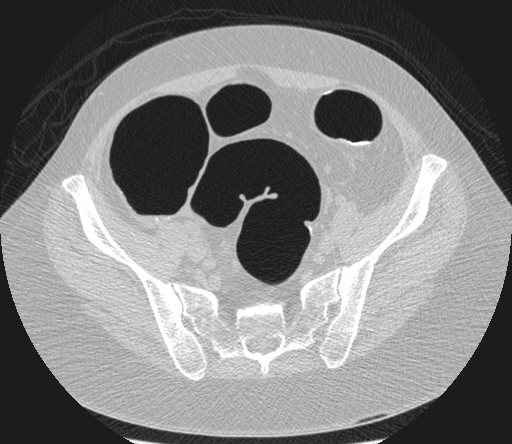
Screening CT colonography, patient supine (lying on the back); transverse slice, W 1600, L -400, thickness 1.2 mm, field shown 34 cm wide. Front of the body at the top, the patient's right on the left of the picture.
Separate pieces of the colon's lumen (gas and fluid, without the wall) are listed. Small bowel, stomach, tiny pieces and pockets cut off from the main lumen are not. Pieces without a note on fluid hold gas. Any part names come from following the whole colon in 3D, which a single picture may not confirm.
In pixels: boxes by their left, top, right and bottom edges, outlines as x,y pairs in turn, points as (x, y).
The slice lies about 6 cm below the top of the iliac crests. 4 separate pieces of colon lumen.
1. Cecum, on the patient's right: (l=110, t=96, r=208, b=225); 6.1 cm wide; a little fluid, up to 7 mm deep, fluid at (l=141, t=215, r=159, b=225).
2. Sigmoid colon, across the midline: outline (257,139,283,143,299,154,313,171,320,195,316,216,302,222,309,239,298,264,286,278,270,283,244,267,237,243,251,206,276,199,277,192,268,193,271,188,266,185,262,193,252,198,240,193,242,206,224,226,210,223,191,205,210,158,227,145); 4.4 cm wide.
3. Sigmoid colon, near the midline: (l=206, t=84, r=270, b=135); 3.1 cm wide.
4. Sigmoid colon, on the patient's left: (l=315, t=90, r=381, b=141); 3.1 cm wide; gas, with bright residue at its wall.
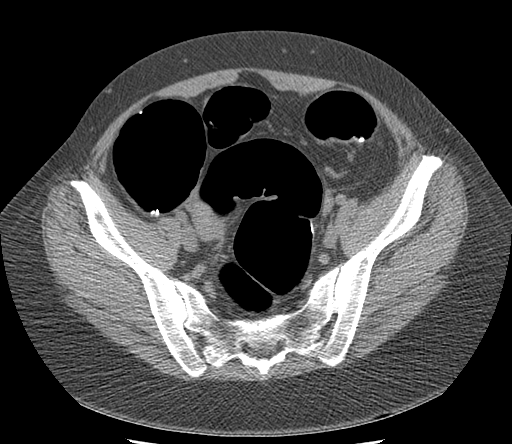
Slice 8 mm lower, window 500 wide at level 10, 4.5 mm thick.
The open lumen of the colon shows in 6 places.
1. Cecum, on the patient's right: (l=114, t=101, r=204, b=213); 5.7 cm wide; a trace of fluid.
2. Sigmoid colon, near the midline: outline (256,140,272,140,296,150,310,164,320,185,315,214,293,214,308,222,310,244,302,272,282,292,253,275,235,252,235,239,249,209,259,202,274,202,279,195,265,194,267,188,263,186,258,195,232,194,222,207,203,193,217,157); 4.8 cm wide.
3. Sigmoid colon, near the midline: (l=204, t=88, r=268, b=133); 2.5 cm wide.
4. Sigmoid colon, near the midline: (l=210, t=132, r=234, b=147); 0.9 cm wide.
5. Upper rectum or lowest sigmoid colon, near the midline: outline (232,266,240,269,245,276,266,292,268,302,265,302,264,303,266,304,264,306,258,307,245,303,239,300,231,292,225,283,223,273,227,268); 1.6 cm wide.
6. Sigmoid colon, on the patient's left: (l=307, t=92, r=374, b=138); 2.9 cm wide.
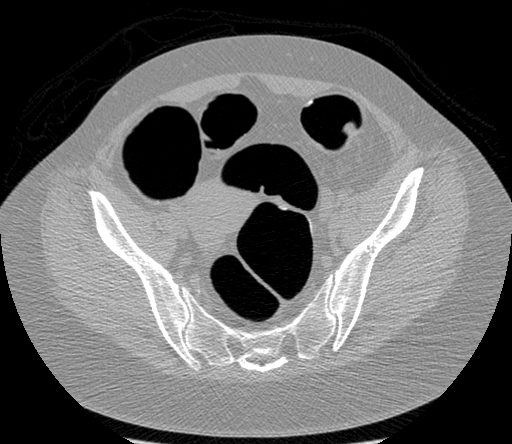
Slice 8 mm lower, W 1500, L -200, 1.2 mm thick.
The open lumen of the colon shows in 6 places.
1. Cecum, on the patient's right: (l=123, t=106, r=200, b=198); 4.9 cm wide.
2. Sigmoid colon, near the midline: (l=201, t=94, r=256, b=148); 2.9 cm wide.
3. Upper rectum or lowest sigmoid colon, near the midline: outline (223,256,236,258,276,299,278,305,270,316,260,320,257,320,259,317,245,317,225,302,211,277,212,266); 2.5 cm wide.
4. Sigmoid colon, near the midline: outline (259,144,285,146,302,159,316,185,317,194,310,209,297,207,280,194,267,194,263,184,257,191,252,191,228,184,223,179,224,166,232,156); 3.1 cm wide.
5. Sigmoid colon near the rectum, near the midline: (l=237, t=202, r=312, b=298); 4.5 cm wide.
6. Sigmoid colon, on the patient's left: (l=301, t=95, r=360, b=148); 2.6 cm wide.